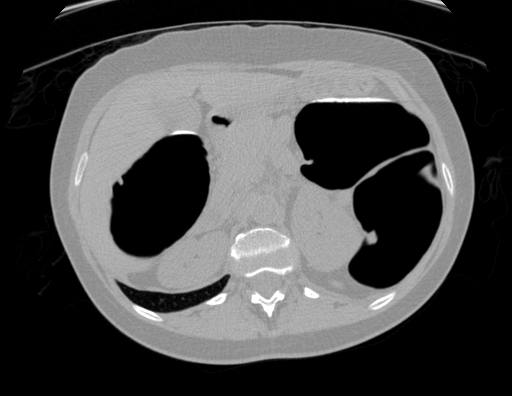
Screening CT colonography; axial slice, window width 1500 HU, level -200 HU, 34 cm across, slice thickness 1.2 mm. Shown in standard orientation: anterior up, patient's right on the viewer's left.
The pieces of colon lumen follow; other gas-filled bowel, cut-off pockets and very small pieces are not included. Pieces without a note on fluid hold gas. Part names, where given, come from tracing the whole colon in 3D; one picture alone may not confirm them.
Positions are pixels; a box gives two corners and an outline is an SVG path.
Position: prone (face down), as the fluid layers on the anterior side.
Height: about 12 cm above the top of the iliac crests. 3 separate pieces of colon lumen.
Right colic (hepatic) flexure, on the patient's right, at x1=111 y1=130 x2=209 y2=255: 5.5 cm wide, a little fluid, contrast-tagged, about 640 HU, up to 4 mm deep, fluid at x1=171 y1=130 x2=191 y2=135. Transverse colon, on the patient's left, at x1=295 y1=98 x2=428 y2=188: 5.4 cm wide, about 5% fluid, contrast-tagged, about 570 HU, up to 4 mm deep, fluid at x1=314 y1=98 x2=390 y2=103. Descending colon, on the patient's left, at x1=349 y1=151 x2=441 y2=287: 4.8 cm wide.